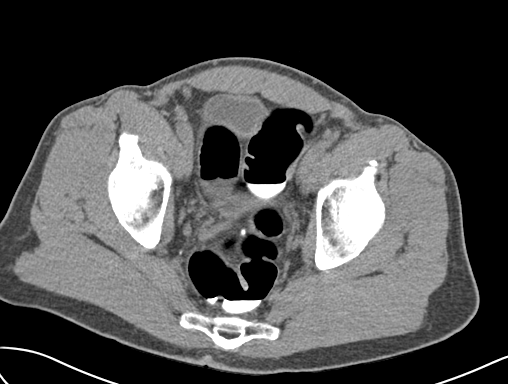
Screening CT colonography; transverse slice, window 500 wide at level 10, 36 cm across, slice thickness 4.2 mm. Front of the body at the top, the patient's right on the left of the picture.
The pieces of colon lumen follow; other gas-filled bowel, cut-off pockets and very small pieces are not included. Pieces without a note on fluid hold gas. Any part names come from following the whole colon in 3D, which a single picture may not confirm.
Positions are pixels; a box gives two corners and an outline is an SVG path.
Position: supine (face up), as the fluid layers on the back side.
The slice lies about 12 cm below the iliac crests. 3 separate pieces of colon lumen.
| Part | Side | Place | Width | Content |
| --- | --- | --- | --- | --- |
| sigmoid colon near the rectum | near the midline | outline M255 240L269 244L274 250L272 256L264 252L259 254L263 263L275 268V276L260 302L249 310L230 312L223 305L221 298L225 295L221 288L215 294L219 298L214 302L208 301L191 276L192 257L198 253L211 254L226 271L235 275L241 290L246 293L250 284L241 267L254 260L249 245Z | 2.2 cm | 15% of it is fluid, tagged (790 HU), up to 11 mm deep, fluid at x1=207 y1=296 x2=219 y2=302 and x1=221 y1=297 x2=260 y2=312 |
| sigmoid colon | near the midline | outline M286 111L302 113L308 121L307 124L297 120L293 125L301 144L284 168L283 187L272 195L256 194L248 186L245 175L246 171L252 169L246 159H256L249 151L250 143L267 122Z | 2.9 cm | fluid fills about 15%, tagged (620 HU), up to 13 mm deep, fluid at x1=248 y1=179 x2=284 y2=196 |
| sigmoid colon | near the midline | x1=257 y1=213 x2=280 y2=233 | 1.3 cm | gas |